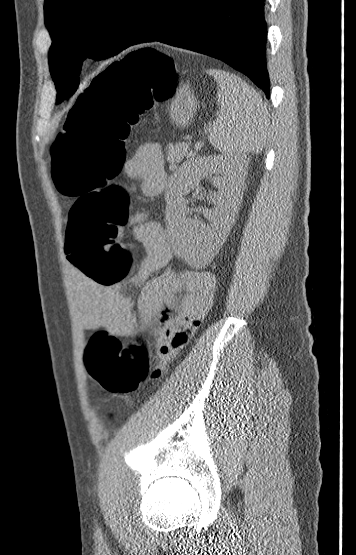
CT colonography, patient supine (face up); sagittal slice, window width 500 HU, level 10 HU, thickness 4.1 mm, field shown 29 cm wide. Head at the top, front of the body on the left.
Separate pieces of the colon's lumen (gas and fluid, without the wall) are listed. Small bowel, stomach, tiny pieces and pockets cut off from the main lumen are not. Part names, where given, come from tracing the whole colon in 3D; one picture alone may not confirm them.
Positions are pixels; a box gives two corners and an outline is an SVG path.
The plane lies 9 cm left of the midline. The open lumen of the colon shows in 3 places.
1. Loop of colon: outline M141 50H151L171 60L172 93L158 99L151 86V105L135 112V122L124 121L128 133L124 138H116L123 143L124 154L116 174L104 176L102 184L79 194L63 193L52 174V148L59 136L68 133L64 126L70 111L95 78L113 63L121 64L130 54Z; 4.8 cm wide; no fluid.
2. Loop of colon: x1=65 y1=187 x2=130 y2=284; 3.1 cm wide; no fluid.
3. Loop of colon: outline M98 333H104L105 338L113 337L119 342L116 352L118 358L123 356L125 350L127 357L134 362L137 359L134 351L140 350L145 358L146 372L135 387L126 391H113L106 388L89 372L85 360L86 349L92 337Z; 2.8 cm wide; gas only.